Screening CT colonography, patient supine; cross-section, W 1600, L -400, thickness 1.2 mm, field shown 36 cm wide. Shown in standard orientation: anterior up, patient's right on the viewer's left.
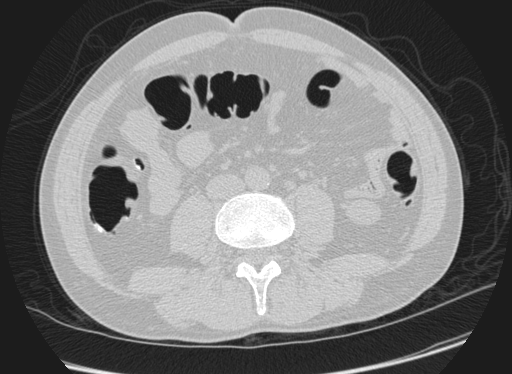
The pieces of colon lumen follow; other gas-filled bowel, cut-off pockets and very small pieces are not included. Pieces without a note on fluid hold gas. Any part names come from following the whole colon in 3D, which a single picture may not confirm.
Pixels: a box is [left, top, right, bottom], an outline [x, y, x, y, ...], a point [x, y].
Height: about 3 cm above the top of the iliac crests. Colon lumen: 4 pieces.
| Part | Side | Place | Width | Content |
| --- | --- | --- | --- | --- |
| ascending colon | on the patient's right | [89, 166, 137, 230] | 2.6 cm | gas, with bright residue at its wall |
| transverse colon near the right colic (hepatic) flexure | on the patient's right | [145, 76, 189, 129] | 2.3 cm | gas |
| transverse colon | near the midline | [195, 71, 261, 117] | 2.1 cm | gas |
| descending colon | on the patient's left | [388, 152, 415, 194] | 1.5 cm | gas |